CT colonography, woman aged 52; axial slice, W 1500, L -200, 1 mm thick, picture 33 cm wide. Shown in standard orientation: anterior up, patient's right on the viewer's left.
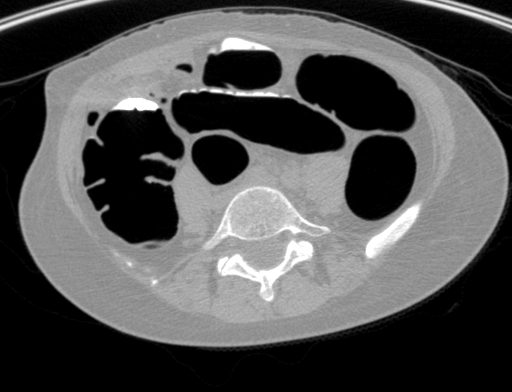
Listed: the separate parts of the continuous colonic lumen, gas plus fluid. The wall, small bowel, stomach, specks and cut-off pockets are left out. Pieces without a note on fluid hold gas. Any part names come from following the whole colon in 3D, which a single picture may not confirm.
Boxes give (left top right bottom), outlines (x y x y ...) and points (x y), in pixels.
Patient prone (lying on the front): fluid settles along the front wall.
Height: at the iliac crests. Colon lumen: 6 pieces.
Cecum-ascending junction, on the patient's right, at (83 98 182 242): 3.8 cm wide, about 5% fluid, contrast-tagged, about 2040 HU, up to 10 mm deep, fluid at (113 98 157 112). Sigmoid colon, across the midline, at outline (213 89 222 95 229 92 233 97 237 93 257 92 287 95 334 123 343 142 335 149 298 152 253 141 229 128 190 132 179 124 173 114 173 100 183 94 212 94): 3.3 cm wide, a little fluid, tagged (440 HU), up to 4 mm deep, fluid at (236 92 285 98). Sigmoid colon, on the patient's right, at (192 136 247 183): 2.9 cm wide. Transverse colon, near the midline, at (204 38 280 88): 3.0 cm wide, about 20% fluid, contrast-tagged, about 690 HU, up to 12 mm deep, fluid at (211 38 272 55). Transverse colon, on the patient's left, at (297 55 413 130): 4.1 cm wide. Descending colon near the sigmoid colon, on the patient's left, at (346 136 415 219): 4.1 cm wide.